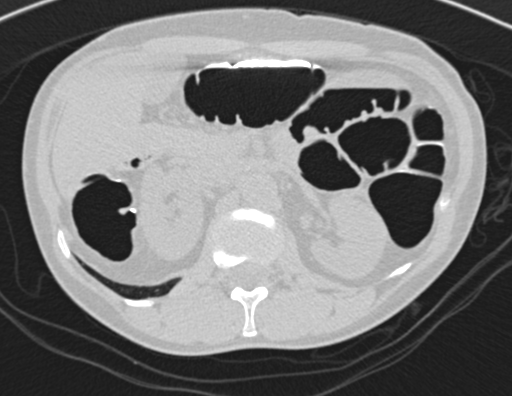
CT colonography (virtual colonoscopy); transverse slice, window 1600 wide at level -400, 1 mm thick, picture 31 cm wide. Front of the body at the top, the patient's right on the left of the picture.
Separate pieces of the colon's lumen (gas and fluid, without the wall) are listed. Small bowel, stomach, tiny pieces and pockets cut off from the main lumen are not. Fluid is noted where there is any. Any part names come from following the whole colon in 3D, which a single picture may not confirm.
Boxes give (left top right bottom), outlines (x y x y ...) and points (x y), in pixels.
The fluid lies against the anterior wall of the bowel, so the patient is prone (face down).
The slice lies about 11 cm above the iliac crests. Colon lumen: 5 pieces.
1. Hepatic flexure, on the patient's right: (73 175 134 260); 2.7 cm wide.
2. Transverse colon, across the midline: (184 59 323 126); 3.8 cm wide; about 10% fluid, contrast-tagged, about 1190 HU, up to 7 mm deep, fluid at (207 59 318 70).
3. Descending colon near the splenic flexure, on the patient's left: (369 173 441 246); 3.3 cm wide.
4. Splenic flexure, on the patient's left: (410 145 443 174); 1.5 cm wide.
5. Splenic flexure, on the patient's left: (414 109 442 139); 1.6 cm wide.
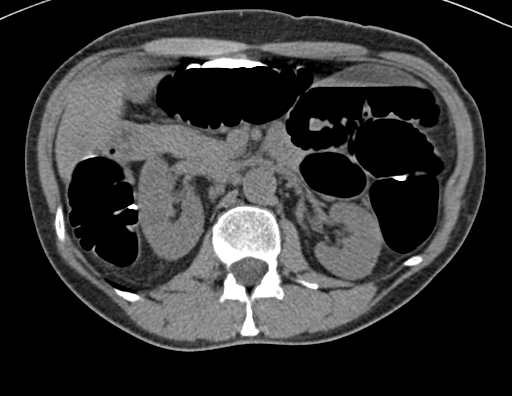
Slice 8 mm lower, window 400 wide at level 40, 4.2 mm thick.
The open lumen of the colon shows in 4 places.
1. Hepatic flexure, on the patient's right: (69 159 136 264); 2.5 cm wide; gas, with bright residue at its wall.
2. Transverse colon, near the midline: (160 60 294 126); 3.6 cm wide; fluid fills about 10%, tagged bright, near 1670 HU, up to 6 mm deep, fluid at (188 60 259 69).
3. Transverse colon, on the patient's left: (299 71 309 90); 0.6 cm wide.
4. Descending colon near the splenic flexure, on the patient's left: (371 180 436 251); 3.4 cm wide.
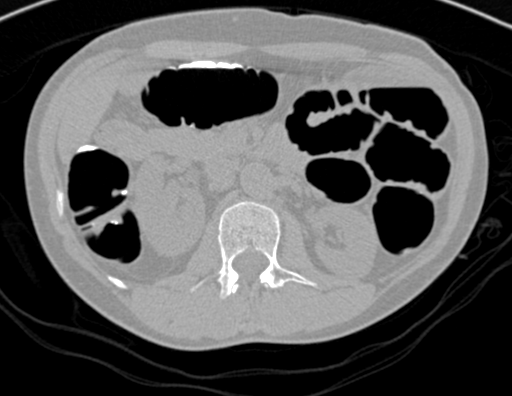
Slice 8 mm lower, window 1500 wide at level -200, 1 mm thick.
Colon lumen: 4 pieces.
1. Hepatic flexure, on the patient's right: (69 146 127 224); 2.9 cm wide; 5% of it is fluid, contrast-tagged, about 1050 HU, up to 5 mm deep, fluid at (76 146 97 154).
2. Ascending colon near the hepatic flexure, on the patient's right: outline (128 211 134 217 137 226 138 254 130 261 123 261 119 257 107 257 92 249 88 239 93 236 96 239 107 224 123 224 123 216); 2.0 cm wide.
3. Transverse colon, near the midline: (142 61 277 128); 3.8 cm wide; 5% of it is fluid, tagged (1190 HU), up to 6 mm deep, fluid at (177 61 242 70).
4. Descending colon near the splenic flexure, on the patient's left: (373 187 433 252); 3.4 cm wide.